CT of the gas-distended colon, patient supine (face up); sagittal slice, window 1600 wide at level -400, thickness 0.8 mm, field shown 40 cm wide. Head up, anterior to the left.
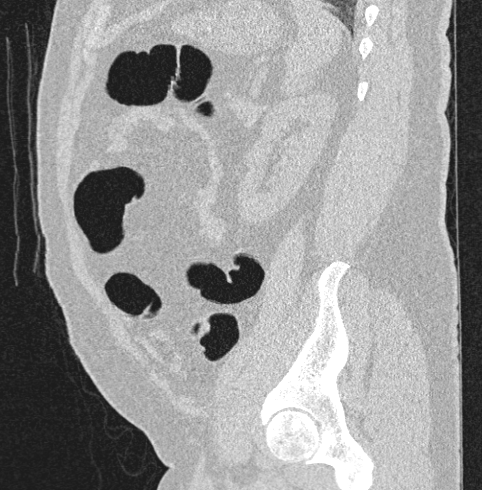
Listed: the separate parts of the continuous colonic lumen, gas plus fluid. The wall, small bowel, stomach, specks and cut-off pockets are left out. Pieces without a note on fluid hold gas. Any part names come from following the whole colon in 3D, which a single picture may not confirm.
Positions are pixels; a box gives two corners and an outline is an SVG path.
The plane lies 8 cm left of the midline. The open lumen of the colon shows in 7 places.
1. Sigmoid colon: outline M121 167L128 168L142 179L143 191L139 197L135 194L123 205L119 243L100 252L93 248L77 220L75 192L87 175Z; 4.1 cm wide.
2. Sigmoid colon: x1=105 y1=273 x2=160 y2=314; 2.8 cm wide.
3. Splenic flexure running into the transverse colon: x1=107 y1=45 x2=176 y2=104; 4.3 cm wide.
4. Descending colon running into the splenic flexure: x1=175 y1=45 x2=211 y2=101; 2.5 cm wide.
5. Junction of the sigmoid and descending colon: outline M240 256L253 259L263 270L259 288L252 295L240 301L224 303L205 297L200 288L191 285L187 271L194 265L210 264L219 268L225 280L231 284L233 281L229 272L240 269V265L235 263L236 258Z; 2.3 cm wide.
6. Descending colon near the splenic flexure: x1=198 y1=102 x2=211 y2=115; 0.8 cm wide.
7. Sigmoid colon: x1=200 y1=314 x2=238 y2=360; 2.3 cm wide.